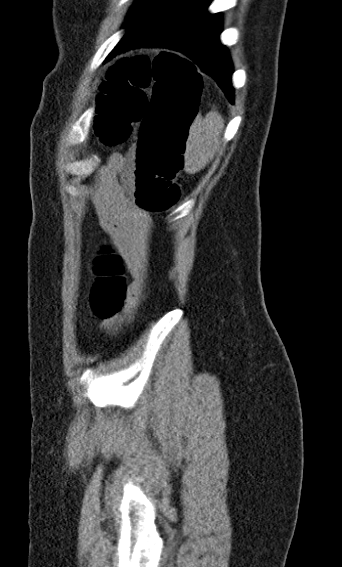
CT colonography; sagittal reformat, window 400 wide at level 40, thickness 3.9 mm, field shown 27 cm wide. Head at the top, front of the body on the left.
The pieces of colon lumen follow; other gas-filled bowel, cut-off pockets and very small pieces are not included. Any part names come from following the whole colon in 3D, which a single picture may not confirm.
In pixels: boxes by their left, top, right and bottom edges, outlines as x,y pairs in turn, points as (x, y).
Patient prone (face down): fluid settles along the front wall.
The plane lies 11 cm left of the midline. The open lumen of the colon shows in 4 places.
| Part | Place | Width | Content |
| --- | --- | --- | --- |
| transverse colon | (l=92, t=278, r=123, b=314) | 2.3 cm | no fluid |
| left colic (splenic) flexure running into the transverse colon | (l=95, t=59, r=149, b=143) | 2.7 cm | gas-filled, no fluid |
| transverse colon | (l=97, t=256, r=120, b=274) | 1.1 cm | filled with gas |
| descending colon near the left colic (splenic) flexure | outline (160,54,190,63,200,76,201,88,183,150,178,154,182,157,181,167,176,167,170,178,157,172,152,174,153,179,170,182,164,191,172,185,176,187,175,199,167,206,147,208,127,194,122,182,126,177,122,174,127,162,124,158,140,140,156,91,158,79,154,77,153,62) | 3.6 cm | fluid fills about 10%, not tagged, about 10 HU, up to 14 mm deep, fluid at (l=122, t=142, r=139, b=201) |